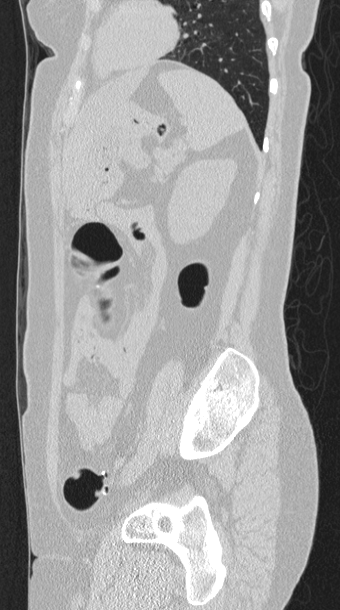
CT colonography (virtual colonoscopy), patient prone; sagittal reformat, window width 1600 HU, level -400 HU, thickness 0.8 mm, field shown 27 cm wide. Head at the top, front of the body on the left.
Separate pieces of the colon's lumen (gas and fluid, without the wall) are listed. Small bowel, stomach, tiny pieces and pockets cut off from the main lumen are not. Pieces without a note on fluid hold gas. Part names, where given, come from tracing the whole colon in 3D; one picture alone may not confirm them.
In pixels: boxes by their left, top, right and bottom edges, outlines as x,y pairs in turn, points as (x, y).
The plane lies 8 cm left of the midline. 4 separate pieces of colon lumen.
Sigmoid colon at (l=64, t=470, r=102, b=509): 2.2 cm wide. Transverse colon at (l=72, t=223, r=121, b=261): 2.6 cm wide. Transverse colon at (l=103, t=267, r=117, b=278): 0.5 cm wide. Descending colon at (l=178, t=264, r=207, b=306): 2.1 cm wide.